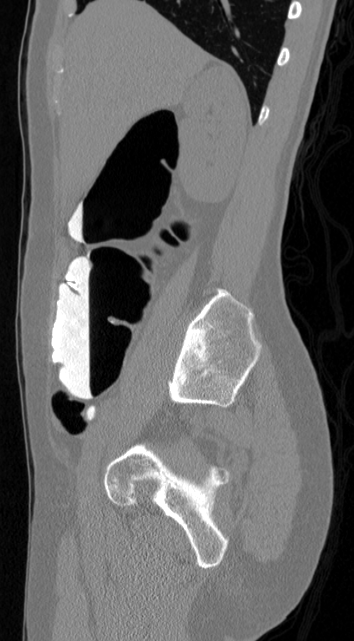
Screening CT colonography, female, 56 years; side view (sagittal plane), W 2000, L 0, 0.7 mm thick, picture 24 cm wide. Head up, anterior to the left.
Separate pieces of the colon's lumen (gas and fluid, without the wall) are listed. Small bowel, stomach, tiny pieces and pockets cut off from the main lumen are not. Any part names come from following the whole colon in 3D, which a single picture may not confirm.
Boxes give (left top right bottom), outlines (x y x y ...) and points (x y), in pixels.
Patient prone (face down): fluid settles along the anterior wall.
The plane lies 5 cm right of the midline. Colon lumen: 4 pieces.
1. Stretch from the ascending colon to the cecum: (51 247 149 397); 4.5 cm wide; fluid fills about 45%, tagged bright, near 960 HU, up to 29 mm deep, fluid at (51 251 93 397).
2. Transverse colon running into the right colic (hepatic) flexure: outline (164 110 172 113 176 125 177 156 173 168 164 157 159 159 170 174 160 213 144 234 129 239 75 240 67 223 117 145 140 119); 4.7 cm wide; 5% of it is fluid, tagged (880 HU), up to 13 mm deep, fluid at (67 201 85 241).
3. Ascending colon: (161 230 177 245); 0.5 cm wide; gas only.
4. Ascending colon: (172 224 186 240); 0.7 cm wide; no fluid.